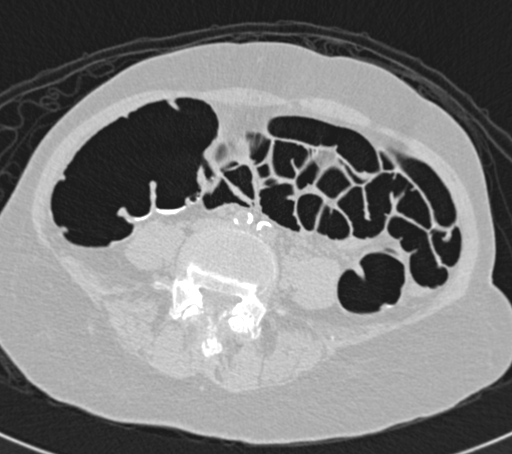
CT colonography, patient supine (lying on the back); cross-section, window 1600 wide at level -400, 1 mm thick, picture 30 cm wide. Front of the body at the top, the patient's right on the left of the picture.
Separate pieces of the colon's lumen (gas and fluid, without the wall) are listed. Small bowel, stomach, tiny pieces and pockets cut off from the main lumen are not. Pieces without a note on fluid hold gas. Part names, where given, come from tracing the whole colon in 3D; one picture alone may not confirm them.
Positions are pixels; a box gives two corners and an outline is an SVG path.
The slice lies at the iliac crests. The open lumen of the colon shows in 2 places.
| Part | Side | Place | Width | Content |
| --- | --- | --- | --- | --- |
| cecum near the ascending colon | on the patient's right | outline M181 98L202 101L217 121L215 135L201 153L211 174L208 178L203 164L198 165L195 181L199 191L193 194L194 199L187 195L181 210L160 213L156 210L157 182L151 179L146 218L135 220L123 205L115 213L132 226L127 235L106 245L69 240L65 236L68 228L54 219L52 196L56 185L66 179L64 172L76 154L119 118L127 119L130 113L161 101L178 111L176 100Z | 4.4 cm | under 5% fluid, contrast-tagged, about 680 HU, up to 6 mm deep, fluid at x1=156 y1=205 x2=183 y2=214 and x1=134 y1=213 x2=148 y2=220 |
| sigmoid-descending junction | on the patient's left | x1=338 y1=254 x2=403 y2=311 | 2.3 cm | gas |